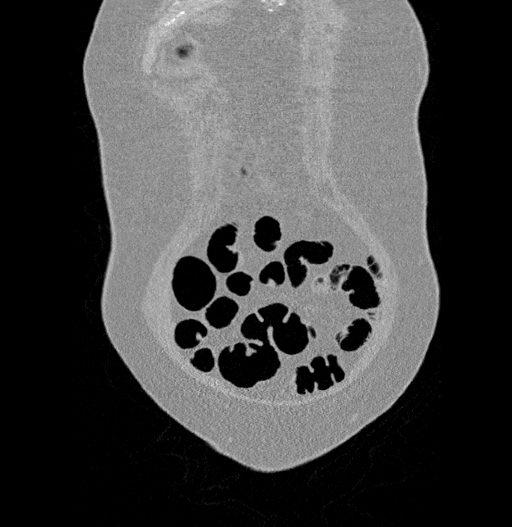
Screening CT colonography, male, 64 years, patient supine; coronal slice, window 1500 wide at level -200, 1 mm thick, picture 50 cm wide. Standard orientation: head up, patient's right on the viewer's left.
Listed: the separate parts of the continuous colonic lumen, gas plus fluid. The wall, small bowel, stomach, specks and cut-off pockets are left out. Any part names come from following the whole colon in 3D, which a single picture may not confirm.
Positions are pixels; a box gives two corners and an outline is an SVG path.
3 separate pieces of colon lumen.
1. Loop of colon, on the patient's right: x1=172 y1=257 x2=215 y2=310; 4.1 cm wide; filled with gas.
2. Loop of colon, across the midline: outline M275 303L287 309L281 319L283 324L292 313L299 318L306 329L307 342L301 351L287 353L278 347L273 336L274 328L269 324L265 330L266 339L276 353L279 365L268 378L248 387L238 386L221 373L220 354L225 348L232 352L238 343L244 345L246 357L256 353L257 350L249 343L261 347L263 341L257 337H245L241 327L252 314L262 323L264 318L258 311Z; 3.0 cm wide; no fluid.
3. Loop of colon, on the patient's left: outline M330 355L335 357L336 364L343 372V378L337 381L335 375L331 372L329 376L332 384L328 387L324 389L319 388V384L315 380L311 392L305 387L303 388L304 393L298 392V385L296 382L298 368L304 366L307 367L310 373H313L314 368L311 365V362L315 357H322L324 365L328 367L330 365L328 356Z; 1.6 cm wide; no fluid.